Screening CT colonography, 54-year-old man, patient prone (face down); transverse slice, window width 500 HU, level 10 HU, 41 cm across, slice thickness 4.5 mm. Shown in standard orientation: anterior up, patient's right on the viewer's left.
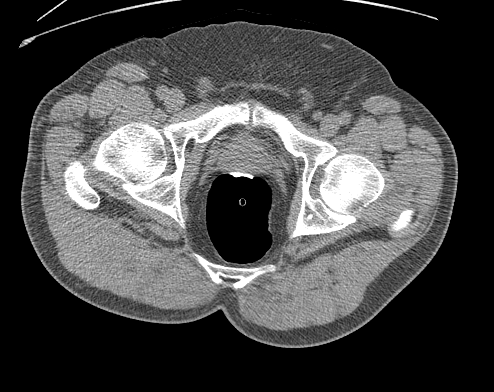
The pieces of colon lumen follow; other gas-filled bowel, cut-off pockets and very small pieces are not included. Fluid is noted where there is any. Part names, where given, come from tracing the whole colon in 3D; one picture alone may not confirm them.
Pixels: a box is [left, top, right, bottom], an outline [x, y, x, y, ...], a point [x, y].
Level: about 14 cm below the iliac crests. The open lumen of the colon shows in one place.
1. Rectum, near the midline: [207, 173, 270, 262]; 5.0 cm wide; under 5% fluid, tagged bright, near 610 HU, up to 6 mm deep, fluid at [230, 173, 252, 179].